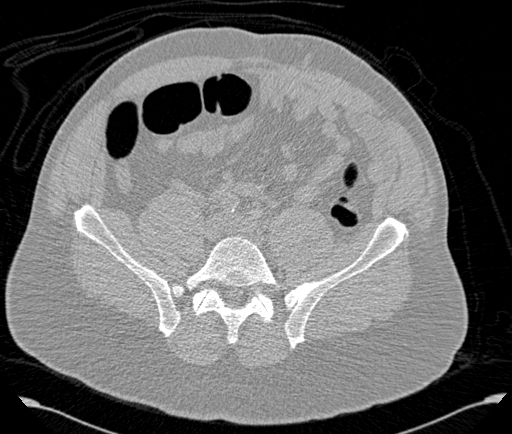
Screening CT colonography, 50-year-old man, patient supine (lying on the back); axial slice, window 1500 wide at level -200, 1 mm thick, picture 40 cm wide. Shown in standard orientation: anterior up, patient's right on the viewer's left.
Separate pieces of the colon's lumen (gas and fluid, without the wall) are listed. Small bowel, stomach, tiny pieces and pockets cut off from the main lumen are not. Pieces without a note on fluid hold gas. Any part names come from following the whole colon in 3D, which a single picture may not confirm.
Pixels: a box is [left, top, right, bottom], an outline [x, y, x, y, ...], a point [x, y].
Level: about 3 cm below the top of the iliac crests. The open lumen of the colon shows in 5 places.
| Part | Side | Place | Width |
| --- | --- | --- | --- |
| cecum | on the patient's right | [106, 102, 137, 157] | 2.3 cm |
| sigmoid colon | on the patient's right | [143, 82, 200, 133] | 3.2 cm |
| sigmoid colon | near the midline | [203, 74, 250, 114] | 2.5 cm |
| sigmoid-descending junction | on the patient's left | outline [336, 205, 346, 209, 355, 215, 354, 219, 356, 220, 356, 222, 353, 225, 345, 225, 336, 216, 332, 215, 332, 208] | 1.1 cm |
| sigmoid-descending junction | on the patient's left | [345, 167, 356, 185] | 0.7 cm |